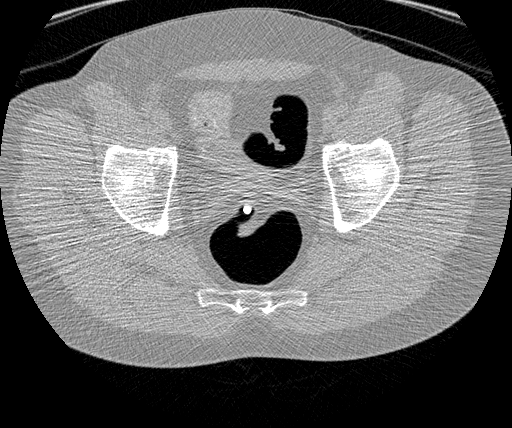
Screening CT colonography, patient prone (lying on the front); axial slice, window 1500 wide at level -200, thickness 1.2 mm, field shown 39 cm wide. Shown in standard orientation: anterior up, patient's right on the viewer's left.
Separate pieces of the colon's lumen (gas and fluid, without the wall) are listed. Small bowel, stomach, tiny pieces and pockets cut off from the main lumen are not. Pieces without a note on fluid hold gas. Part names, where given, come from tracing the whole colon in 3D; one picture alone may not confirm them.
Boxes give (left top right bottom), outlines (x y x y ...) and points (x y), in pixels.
Height: about 12 cm below the iliac crests. 2 separate pieces of colon lumen.
1. Loop of colon, across the midline: (210 208 301 283); 3.8 cm wide; gas, with bright residue at its wall.
2. Loop of colon, near the midline: outline (281 96 298 98 304 104 307 114 304 129 306 138 302 155 295 163 276 167 254 161 256 159 251 158 244 150 244 143 252 134 259 133 268 145 273 144 275 151 282 152 286 149 271 129 274 122 272 113 283 108 279 105 273 106 275 100); 2.5 cm wide; gas, with bright residue at its wall.
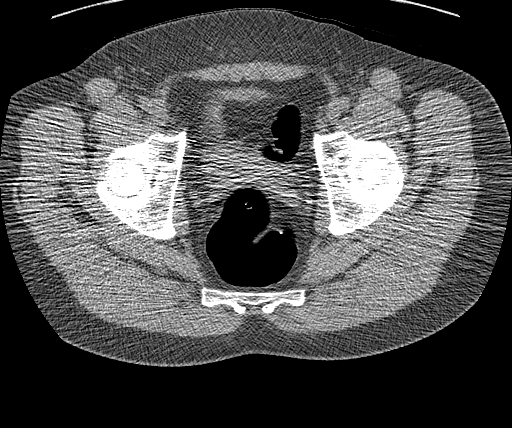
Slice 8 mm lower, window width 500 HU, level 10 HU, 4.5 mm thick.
The open lumen of the colon shows in 2 places.
1. Loop of colon, near the midline: outline (246 189 259 194 254 194 263 198 266 208 264 223 254 230 249 243 260 246 270 234 276 233 289 239 295 248 293 262 284 275 261 285 229 282 207 251 208 235 229 207 227 203 233 200 229 199 241 191 249 193); 3.3 cm wide; gas, with bright residue at its wall.
2. Loop of colon, near the midline: outline (284 108 287 110 292 110 295 114 294 116 297 118 296 131 298 142 297 144 286 146 296 147 294 148 296 149 290 153 293 155 286 157 286 159 284 157 280 158 275 157 277 156 276 155 270 155 273 153 282 156 285 153 282 147 277 147 275 144 275 141 278 141 280 138 278 136 274 136 272 130 275 122 282 119 280 114); 1.7 cm wide.
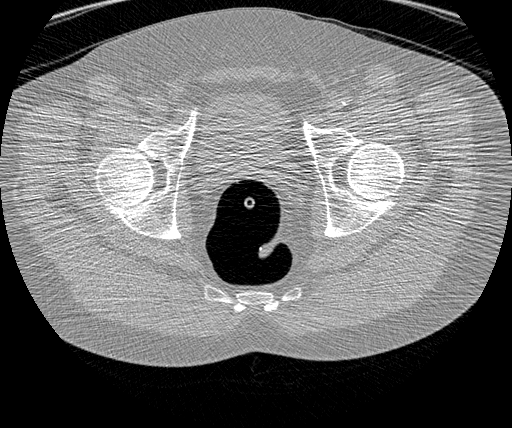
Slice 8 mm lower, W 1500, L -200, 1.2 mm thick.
One piece of colon lumen.
1. Loop of colon, near the midline: (206 180 291 284); 4.2 cm wide; gas, with bright residue at its wall.